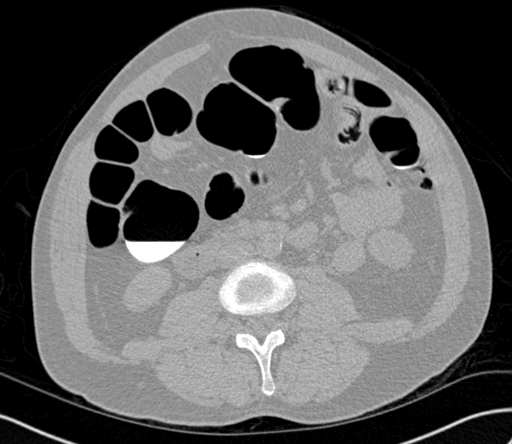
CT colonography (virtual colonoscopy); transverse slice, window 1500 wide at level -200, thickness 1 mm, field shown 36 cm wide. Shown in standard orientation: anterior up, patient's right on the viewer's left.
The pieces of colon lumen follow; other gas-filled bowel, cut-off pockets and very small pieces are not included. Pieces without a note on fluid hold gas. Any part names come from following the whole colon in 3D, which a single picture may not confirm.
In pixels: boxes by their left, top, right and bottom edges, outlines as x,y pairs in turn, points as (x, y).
Position: supine, as the fluid layers on the posterior side.
Height: about 3 cm above the top of the iliac crests. The open lumen of the colon shows in 4 places.
1. Ascending colon, on the patient's right: (l=124, t=180, r=198, b=262); 4.3 cm wide; fluid fills about 20%, contrast-tagged, about 1100 HU, up to 16 mm deep, fluid at (l=127, t=240, r=183, b=262).
2. Transverse colon, near the midline: (l=197, t=83, r=275, b=154); 4.1 cm wide; gas-filled; some tagged residue lies along the wall.
3. Transverse colon, near the midline: outline (266,46,295,52,302,60,301,65,312,71,318,117,309,128,295,128,284,118,281,111,291,99,289,97,276,96,266,100,231,74,230,62,238,52); 3.6 cm wide.
4. Descending colon, on the patient's left: (l=370, t=116, r=418, b=164); 2.3 cm wide; gas, with bright residue at its wall.